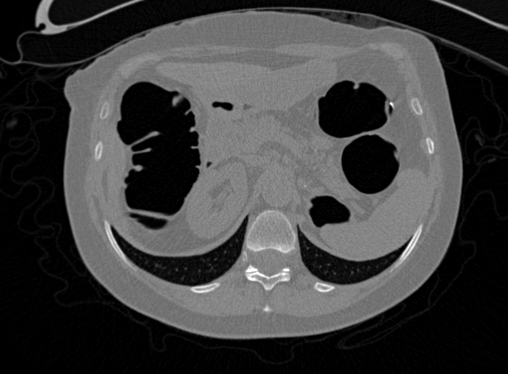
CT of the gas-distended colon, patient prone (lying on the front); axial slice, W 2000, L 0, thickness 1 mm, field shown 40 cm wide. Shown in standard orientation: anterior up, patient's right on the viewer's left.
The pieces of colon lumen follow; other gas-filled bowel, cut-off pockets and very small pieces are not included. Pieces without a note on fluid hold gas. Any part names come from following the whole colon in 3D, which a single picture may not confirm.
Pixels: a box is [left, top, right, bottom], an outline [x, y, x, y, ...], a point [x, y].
Height: about 12 cm above the iliac crests. The open lumen of the colon shows in 4 places.
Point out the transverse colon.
Transverse colon running into the hepatic flexure, on the patient's right, [118, 82, 199, 214], 4.1 cm wide; on the patient's left, [319, 81, 386, 137], 3.8 cm wide.
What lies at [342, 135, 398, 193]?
Descending colon, 4.1 cm wide.
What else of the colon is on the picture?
Hepatic flexure running into the ascending colon, on the patient's right, [131, 214, 165, 227], 0.7 cm wide.